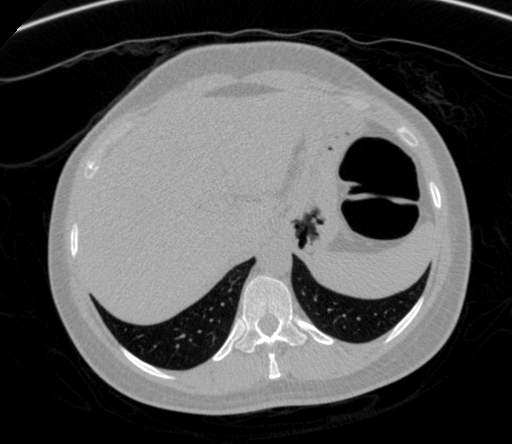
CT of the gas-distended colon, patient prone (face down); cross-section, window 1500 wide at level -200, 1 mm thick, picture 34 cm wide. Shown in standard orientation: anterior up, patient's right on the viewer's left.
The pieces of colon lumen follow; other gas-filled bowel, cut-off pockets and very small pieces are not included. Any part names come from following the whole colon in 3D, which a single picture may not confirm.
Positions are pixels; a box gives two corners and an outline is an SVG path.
Level: about 16 cm above the iliac crests. Colon lumen: 2 pieces.
Splenic flexure, on the patient's left, at x1=339 y1=138 x2=418 y2=199: 3.5 cm wide, filled with gas. Splenic flexure, on the patient's left, at x1=342 y1=197 x2=417 y2=238: 2.7 cm wide, gas-filled, no fluid.
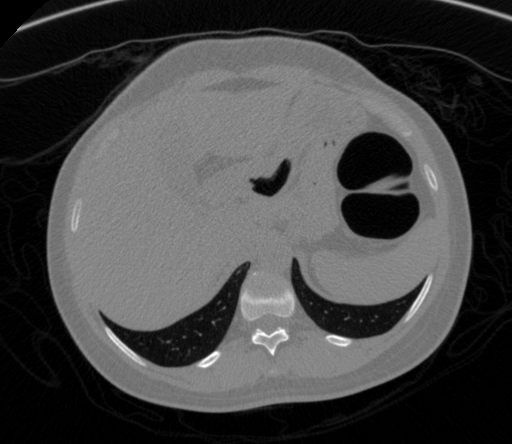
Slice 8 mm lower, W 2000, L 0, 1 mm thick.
The open lumen of the colon shows in 2 places.
Splenic flexure, on the patient's left, at x1=338 y1=133 x2=411 y2=188: 3.1 cm wide, no fluid. Splenic flexure, on the patient's left, at x1=342 y1=194 x2=418 y2=237: 2.9 cm wide, gas-filled, no fluid.
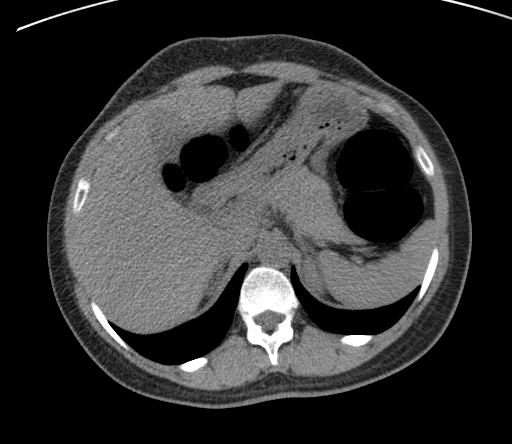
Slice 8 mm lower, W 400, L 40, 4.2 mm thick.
3 separate pieces of colon lumen.
Transverse colon, on the patient's right, at x1=182 y1=141 x2=222 y2=178: 2.1 cm wide, gas only. Splenic flexure, on the patient's left, at x1=338 y1=132 x2=411 y2=189: 3.7 cm wide, no fluid. Descending colon near the splenic flexure, on the patient's left, at x1=346 y1=188 x2=420 y2=240: 3.2 cm wide, gas only.